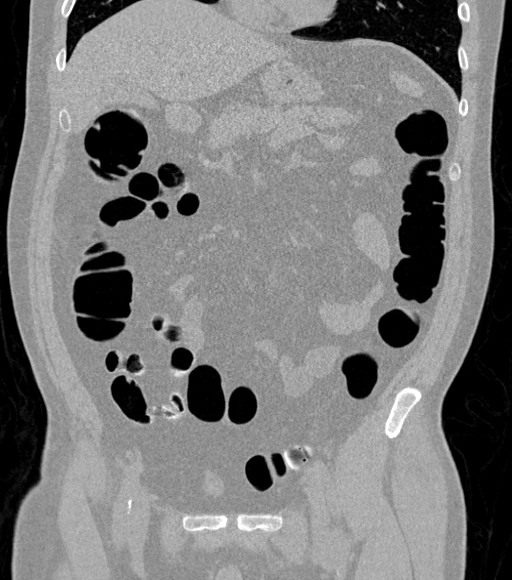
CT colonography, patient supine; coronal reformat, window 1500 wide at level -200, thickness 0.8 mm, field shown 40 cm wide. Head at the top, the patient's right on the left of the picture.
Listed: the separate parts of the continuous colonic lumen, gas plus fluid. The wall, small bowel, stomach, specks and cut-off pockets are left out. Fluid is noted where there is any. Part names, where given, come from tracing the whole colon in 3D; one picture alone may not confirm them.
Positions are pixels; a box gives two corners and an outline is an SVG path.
12 separate pieces of colon lumen.
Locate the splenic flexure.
On the patient's left, x1=396 y1=111 x2=447 y2=155, 3.1 cm wide.
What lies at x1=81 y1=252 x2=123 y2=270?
Upper cecum or lowest ascending colon, 1.1 cm wide.
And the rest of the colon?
Cecum, on the patient's right, x1=74 y1=271 x2=131 y2=339, 3.6 cm wide.
Ascending colon near the right colic (hepatic) flexure, on the patient's right, x1=85 y1=111 x2=146 y2=178, 3.4 cm wide.
Upper cecum or lowest ascending colon, on the patient's right, x1=88 y1=243 x2=103 y2=252, 0.5 cm wide.
Sigmoid colon, on the patient's right, x1=188 y1=366 x2=224 y2=420, 2.8 cm wide.
Sigmoid colon, near the midline, x1=229 y1=387 x2=256 y2=423, 2.1 cm wide.
Sigmoid colon, near the midline, x1=246 y1=456 x2=271 y2=490, 1.7 cm wide.
Sigmoid colon, near the midline, x1=272 y1=454 x2=284 y2=474, 0.7 cm wide, gas, with bright residue at its wall.
Sigmoid colon, on the patient's left, x1=342 y1=355 x2=376 y2=398, 2.4 cm wide.
Sigmoid-descending junction, on the patient's left, x1=379 y1=309 x2=418 y2=346, 2.5 cm wide.
Descending colon near the splenic flexure, on the patient's left, x1=394 y1=160 x2=444 y2=302, 3.3 cm wide.